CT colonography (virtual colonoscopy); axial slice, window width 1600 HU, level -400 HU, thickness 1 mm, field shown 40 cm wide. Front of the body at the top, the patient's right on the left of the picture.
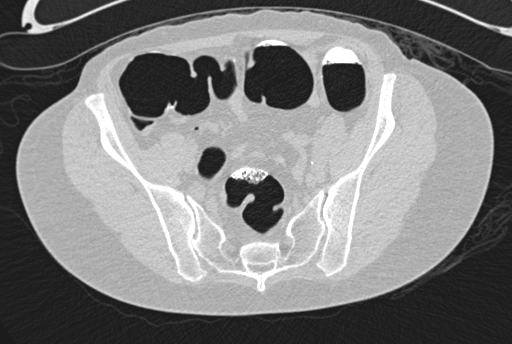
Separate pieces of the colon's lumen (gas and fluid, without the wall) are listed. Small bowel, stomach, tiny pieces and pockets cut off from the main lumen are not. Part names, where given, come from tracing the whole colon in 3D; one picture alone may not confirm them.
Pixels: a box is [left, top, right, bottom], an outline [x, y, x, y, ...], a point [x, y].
Position: prone, as the fluid layers on the front side.
Level: about 7 cm below the top of the iliac crests. The open lumen of the colon shows in 5 places.
1. Transverse colon, on the patient's right: [120, 54, 235, 116]; 4.2 cm wide; gas-filled; some tagged residue lies along the wall.
2. Sigmoid colon, on the patient's right: [198, 148, 224, 177]; 1.6 cm wide; gas-filled, no fluid.
3. Sigmoid colon, near the midline: outline [240, 169, 249, 170, 249, 177, 246, 179, 249, 184, 256, 185, 267, 176, 271, 176, 282, 189, 281, 201, 271, 207, 273, 212, 280, 209, 282, 211, 280, 217, 265, 231, 261, 232, 253, 228, 243, 217, 247, 205, 255, 200, 253, 192, 248, 192, 238, 205, 232, 206, 227, 201, 226, 183, 233, 173]; 2.1 cm wide; 5% of it is fluid, contrast-tagged, about 580 HU, up to 9 mm deep, fluid at [232, 169, 249, 180].
4. Transverse colon, near the midline: [244, 40, 312, 108]; 4.2 cm wide; 5% of it is fluid, tagged bright, near 920 HU, up to 5 mm deep, fluid at [258, 40, 285, 46].
5. Sigmoid colon, on the patient's left: [323, 48, 364, 110]; 3.1 cm wide; about 20% fluid, tagged (930 HU), up to 14 mm deep, fluid at [323, 48, 359, 65].
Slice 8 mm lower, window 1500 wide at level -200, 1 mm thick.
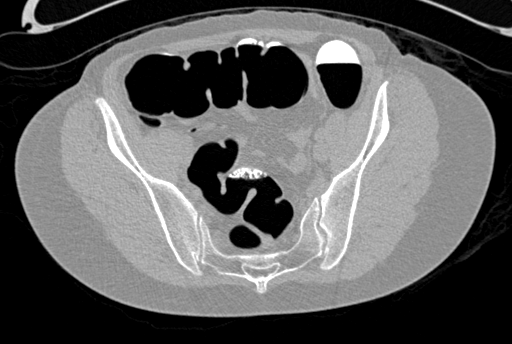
4 separate pieces of colon lumen.
1. Transverse colon, across the midline: [125, 38, 307, 117]; 4.5 cm wide; under 5% fluid, tagged (780 HU), fluid at [237, 38, 282, 48].
2. Sigmoid colon, near the midline: outline [228, 140, 236, 144, 237, 150, 229, 168, 216, 172, 219, 193, 226, 193, 227, 178, 240, 168, 254, 170, 254, 181, 269, 177, 281, 192, 274, 203, 284, 200, 292, 209, 290, 220, 275, 237, 244, 218, 244, 211, 257, 194, 255, 187, 247, 190, 235, 211, 224, 213, 188, 176, 194, 156, 202, 146, 215, 143, 225, 149]; 2.4 cm wide; 5% of it is fluid, tagged (550 HU), up to 9 mm deep, fluid at [230, 168, 255, 179].
3. Sigmoid colon, near the midline: [230, 226, 259, 247]; 1.6 cm wide; no fluid.
4. Sigmoid colon, on the patient's left: [316, 40, 361, 107]; 3.2 cm wide; 35% of it is fluid, tagged bright, near 940 HU, up to 20 mm deep, fluid at [316, 40, 359, 65].
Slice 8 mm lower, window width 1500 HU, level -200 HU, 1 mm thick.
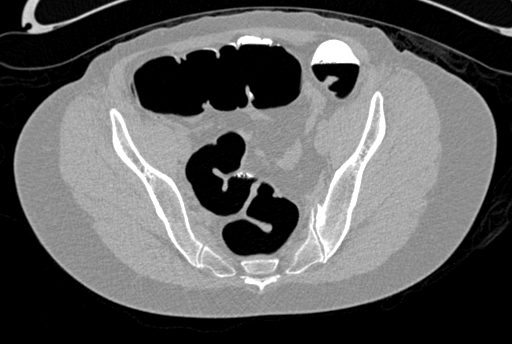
The open lumen of the colon shows in 4 places.
1. Transverse colon, on the patient's right: [134, 36, 300, 115]; 4.1 cm wide; a little fluid, tagged bright, near 860 HU, up to 10 mm deep, fluid at [229, 36, 274, 48].
2. Sigmoid colon, on the patient's right: outline [228, 133, 235, 133, 243, 140, 244, 150, 237, 168, 226, 173, 215, 166, 211, 168, 211, 172, 222, 180, 221, 191, 228, 189, 230, 178, 240, 178, 239, 172, 254, 175, 241, 207, 224, 215, 215, 213, 200, 202, 187, 177, 186, 166, 194, 153, 204, 146, 216, 145, 217, 140]; 2.3 cm wide; under 5% fluid, tagged (340 HU), up to 5 mm deep, fluid at [238, 172, 250, 178].
3. Sigmoid colon, near the midline: outline [261, 184, 267, 184, 272, 189, 272, 197, 284, 198, 296, 207, 298, 216, 295, 226, 274, 251, 236, 253, 223, 237, 226, 225, 245, 220, 267, 234, 273, 228, 270, 222, 247, 214]; 2.6 cm wide; gas-filled, no fluid.
4. Sigmoid colon, on the patient's left: [312, 40, 358, 97]; 2.7 cm wide; fluid fills about 50%, tagged bright, near 940 HU, up to 21 mm deep, fluid at [312, 40, 358, 66].